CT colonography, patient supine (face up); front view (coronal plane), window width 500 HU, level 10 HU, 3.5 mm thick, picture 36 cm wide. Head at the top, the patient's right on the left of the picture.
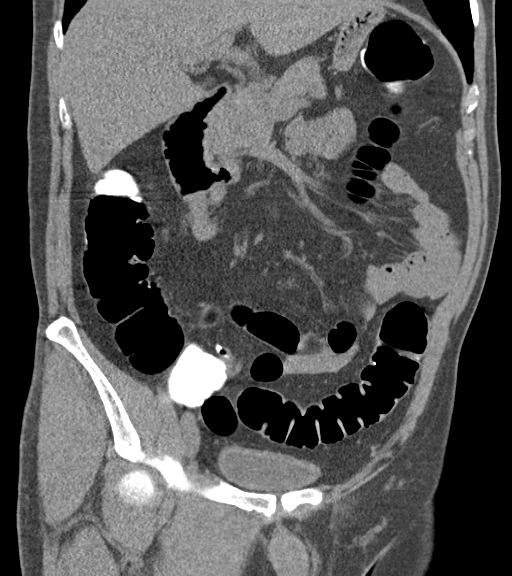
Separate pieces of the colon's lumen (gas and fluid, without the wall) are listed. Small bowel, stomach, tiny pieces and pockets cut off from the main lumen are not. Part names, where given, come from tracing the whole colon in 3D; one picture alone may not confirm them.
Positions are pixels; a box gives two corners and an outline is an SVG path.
Colon lumen: 9 pieces.
1. Ascending colon near the cecum, on the patient's right: outline M113 170L128 175L140 200L135 202L144 210L133 223L151 230L148 258L133 252L125 261L146 268L136 284L157 291L181 335L175 357L158 370L135 366L131 358L138 352L125 353L117 338L120 325L151 304L110 321L99 309L105 298L93 296L85 274L91 202L98 197L136 201L97 190Z; 3.4 cm wide; about 5% fluid, tagged (1060 HU), fluid at x1=97 y1=170 x2=140 y2=200.
2. Cecum, on the patient's right: x1=170 y1=346 x2=224 y2=405; 3.0 cm wide; fluid-filled, almost no gas, tagged (1070 HU).
3. Sigmoid colon, near the midline: outline M249 389L274 393L279 397L283 406L293 405L295 411L287 423L283 439L272 438V433L268 432L273 420L271 417L263 420L257 428L249 426L242 420L239 413V399Z; 2.3 cm wide; filled with gas.
4. Sigmoid colon, on the patient's left: outline M379 348L417 364L412 382L402 376L398 378L406 389L400 396L392 397L387 411H378L377 419L367 426L364 418L356 413L354 419L358 427L352 432L347 431L342 418L336 414L334 420L341 437L333 442L322 440L321 423L314 415L316 443L300 446L288 443L298 414L304 417L313 408L322 412L323 401L333 397L342 400L340 390L343 387L355 384L360 396H367L364 385L372 387L373 383L362 374L367 367L377 365L374 355Z; 1.9 cm wide; no fluid.
5. Descending colon, on the patient's left: x1=351 y1=183 x2=370 y2=194; 0.8 cm wide; gas-filled, no fluid.
6. Descending colon, on the patient's left: x1=359 y1=147 x2=387 y2=168; 1.2 cm wide; gas-filled, no fluid.
7. Splenic flexure, on the patient's left: outline M399 24L407 26L420 41L422 52L425 47L428 49L430 67L419 76L413 77L408 74L415 66L419 53L411 57L407 67L400 74L394 73L380 63H377L375 68L367 65L365 57L373 31L378 26H381L380 32L398 31Z; 2.6 cm wide; gas, with bright residue at its wall.
8. Descending colon, on the patient's left: x1=370 y1=120 x2=396 y2=144; 1.5 cm wide; gas-filled, no fluid.
9. Sigmoid-descending junction, on the patient's left: x1=381 y1=302 x2=425 y2=352; 2.8 cm wide; gas only.